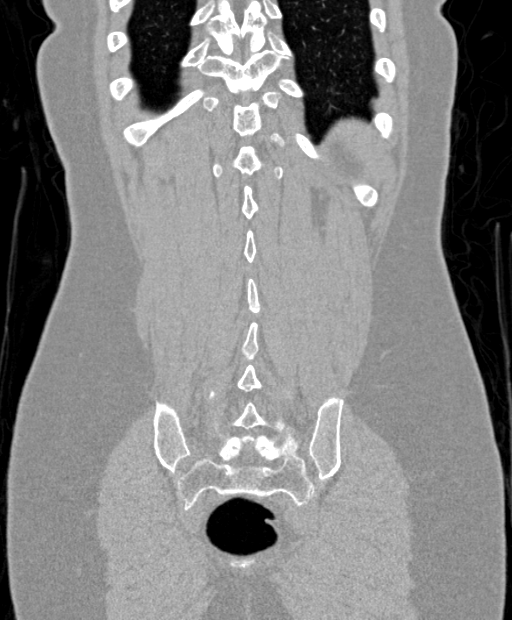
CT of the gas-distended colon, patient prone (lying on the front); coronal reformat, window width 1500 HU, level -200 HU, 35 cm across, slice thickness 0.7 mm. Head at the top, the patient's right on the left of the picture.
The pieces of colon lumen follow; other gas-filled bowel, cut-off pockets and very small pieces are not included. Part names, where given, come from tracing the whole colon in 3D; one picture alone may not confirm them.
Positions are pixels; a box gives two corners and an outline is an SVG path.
Colon lumen: one piece.
1. Colonic loop, near the midline: x1=207 y1=498 x2=276 y2=554; 3.6 cm wide; gas-filled, no fluid.